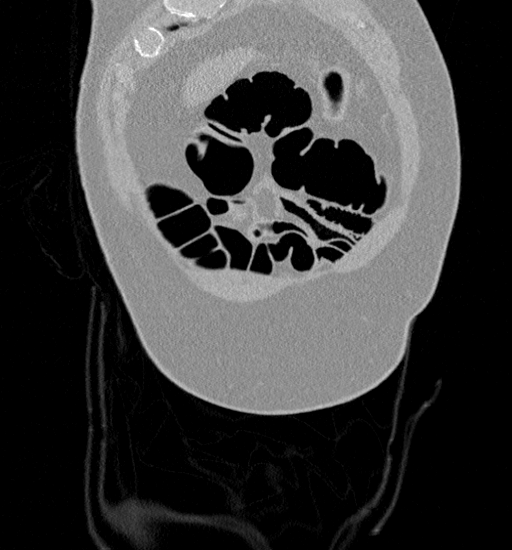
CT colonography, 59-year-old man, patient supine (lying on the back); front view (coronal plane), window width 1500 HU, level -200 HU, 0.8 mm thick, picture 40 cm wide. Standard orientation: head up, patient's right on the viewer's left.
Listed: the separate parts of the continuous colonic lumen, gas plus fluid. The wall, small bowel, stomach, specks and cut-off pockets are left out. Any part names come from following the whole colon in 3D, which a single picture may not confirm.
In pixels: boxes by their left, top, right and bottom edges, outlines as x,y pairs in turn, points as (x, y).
The open lumen of the colon shows in 7 places.
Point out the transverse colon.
Near the midline, outline (201,135,231,147,244,147,250,154,251,174,237,193,213,194,189,165,186,156,188,145,195,146,197,160,202,160,207,152,209,141,201,139), 3.8 cm wide, no fluid; near the midline, (l=205, t=72, r=310, b=136), 3.2 cm wide, no fluid; near the midline, (l=209, t=124, r=239, b=140), 0.2 cm wide, no fluid; on the patient's left, outline (303,128,312,134,298,153,301,157,321,138,332,140,335,149,342,139,360,146,372,162,375,182,378,185,382,179,385,185,379,207,366,213,363,202,355,209,351,202,343,205,307,193,304,184,294,190,275,180,275,142), 4.4 cm wide, filled with gas.
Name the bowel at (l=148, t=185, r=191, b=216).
Cecum-ascending junction, 2.1 cm wide, gas-filled, no fluid.
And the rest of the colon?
Cecum near the ascending colon, on the patient's right, outline (195,205,199,205,203,210,209,219,209,225,202,233,175,246,165,237,158,223), 2.3 cm wide, no fluid.
Cecum, on the patient's right, outline (207,235,210,235,216,242,216,245,209,251,213,253,220,250,223,253,225,257,225,263,223,266,204,266,197,263,197,260,200,258,199,256,185,256,181,252,181,250,186,246), 1.4 cm wide, no fluid.